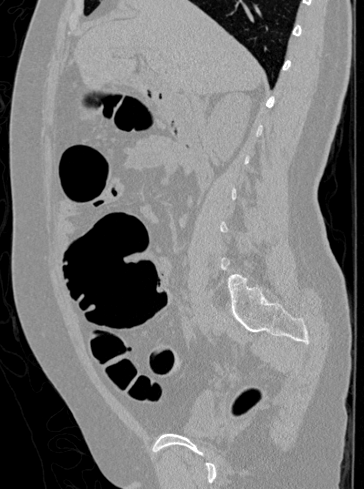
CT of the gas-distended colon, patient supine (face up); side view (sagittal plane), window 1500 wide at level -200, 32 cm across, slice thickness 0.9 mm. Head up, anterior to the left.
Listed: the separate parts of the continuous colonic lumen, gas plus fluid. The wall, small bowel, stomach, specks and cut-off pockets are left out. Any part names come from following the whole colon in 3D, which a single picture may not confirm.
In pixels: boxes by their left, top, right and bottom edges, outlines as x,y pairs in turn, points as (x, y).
The plane lies 4 cm right of the midline. 9 separate pieces of colon lumen.
1. Transverse colon: (l=59, t=145, r=107, b=201); 4.2 cm wide; gas-filled, no fluid.
2. Cecum near the ascending colon: (l=63, t=213, r=166, b=328); 5.5 cm wide; no fluid.
3. Sigmoid colon: outline (95,331,104,331,112,334,122,342,125,350,102,363,100,362,93,354,91,347,91,341,101,334); 2.2 cm wide; gas only.
4. Right colic (hepatic) flexure: outline (110,95,121,96,115,106,112,107,111,116,108,117,104,116,103,113,104,104,101,102,98,105,98,103,102,97); 1.1 cm wide; gas only.
5. Sigmoid colon: outline (124,359,128,360,132,364,136,372,124,389,122,389,111,379,106,369,107,367,120,362); 2.0 cm wide; no fluid.
6. Right colic (hepatic) flexure: (l=115, t=97, r=151, b=130); 2.4 cm wide; filled with gas.
7. Sigmoid colon: (l=129, t=376, r=160, b=400); 1.7 cm wide; gas-filled, no fluid.
8. Sigmoid colon: (l=150, t=351, r=173, b=373); 1.7 cm wide; filled with gas.
9. Rectum: outline (250,390,255,390,259,392,259,399,246,411,238,414,234,413,233,406,236,400,242,393); 1.3 cm wide; no fluid.